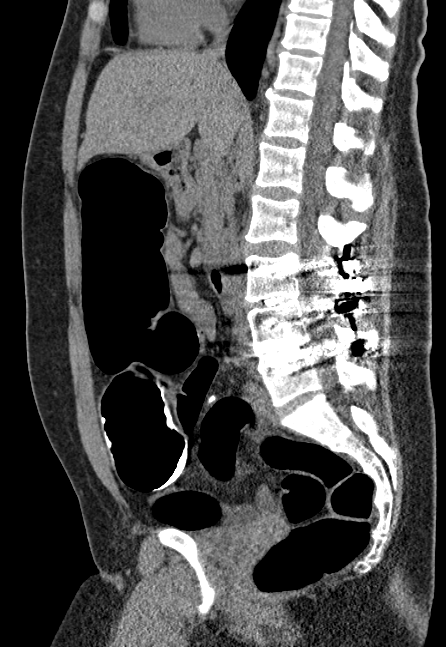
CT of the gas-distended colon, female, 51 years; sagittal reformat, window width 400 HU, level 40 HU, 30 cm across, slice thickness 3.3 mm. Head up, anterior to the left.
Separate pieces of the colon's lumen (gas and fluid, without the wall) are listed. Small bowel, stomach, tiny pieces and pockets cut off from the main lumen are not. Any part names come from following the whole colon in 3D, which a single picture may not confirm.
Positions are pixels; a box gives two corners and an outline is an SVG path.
The fluid lies against the posterior wall of the bowel, so the patient is supine (face up).
The plane lies in the midline. Colon lumen: 8 pieces.
1. Colon: x1=79 y1=159 x2=197 y2=372; 5.5 cm wide; gas only.
2. Colon: x1=103 y1=374 x2=186 y2=490; 4.3 cm wide; fluid fills about 5%, contrast-tagged, about 1430 HU, fluid at x1=163 y1=409 x2=172 y2=426 and x1=157 y1=447 x2=186 y2=489.
3. Colon: x1=157 y1=494 x2=217 y2=529; 2.3 cm wide; gas only.
4. Colon: outline M225 399L241 401L248 407L250 417L236 430L238 434L229 471L224 475H218L200 457L204 440L202 428L208 413Z; 2.3 cm wide; gas-filled, no fluid.
5. Colon: outline M324 520L367 525L365 544L342 566L333 571L323 569L318 578L297 587L268 590L258 584L256 570L272 550L289 539L294 531Z; 3.2 cm wide; gas only.
6. Colon: outline M274 440L319 447L341 460L349 467V471L329 484L320 473L307 469L305 466L273 465L267 459L264 449Z; 1.7 cm wide; gas only.
7. Colon: x1=283 y1=477 x2=323 y2=521; 2.1 cm wide; gas-filled, no fluid.
8. Colon: x1=333 y1=474 x2=371 y2=515; 2.1 cm wide; gas-filled, no fluid.